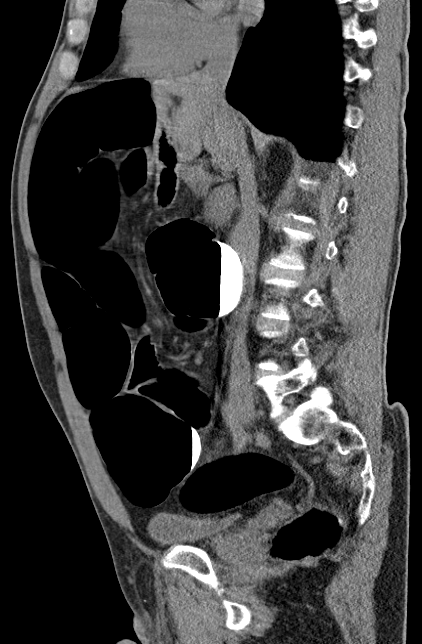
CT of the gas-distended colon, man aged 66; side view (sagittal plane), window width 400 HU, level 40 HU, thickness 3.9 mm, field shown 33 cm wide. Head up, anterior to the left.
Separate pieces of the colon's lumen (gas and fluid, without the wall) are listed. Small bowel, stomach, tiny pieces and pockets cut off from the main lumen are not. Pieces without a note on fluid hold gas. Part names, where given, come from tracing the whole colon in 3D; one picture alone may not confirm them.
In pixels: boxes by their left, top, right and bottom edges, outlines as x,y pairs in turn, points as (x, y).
Position: supine, as the fluid layers on the posterior side.
The plane lies 3 cm right of the midline. Colon lumen: 10 pieces.
1. Colonic loop: outline (140,80,147,83,147,96,154,110,151,138,146,143,114,148,97,144,95,154,74,167,59,207,64,248,69,255,50,260,37,247,29,206,32,167,43,128,57,106,69,96,113,82); 5.1 cm wide.
2. Colonic loop: (l=64, t=311, r=129, b=405); 4.8 cm wide.
3. Colonic loop: (l=70, t=162, r=116, b=241); 3.6 cm wide.
4. Colonic loop: outline (103,254,117,257,132,277,141,307,140,317,135,322,128,322,107,308,83,284,83,264,90,258); 3.4 cm wide.
5. Colonic loop: outline (132,395,193,429,199,439,193,467,169,487,161,501,147,506,134,501,132,491,141,489,105,460,97,443,94,432,106,425,109,415,92,422,92,415,103,405); 5.9 cm wide; fluid fills about 5%, tagged (880 HU), up to 8 mm deep, fluid at (l=190, t=429, r=199, b=467).
6. Colonic loop: (l=147, t=220, r=243, b=316); 5.2 cm wide; 20% of it is fluid, tagged bright, near 820 HU, up to 22 mm deep, fluid at (l=216, t=242, r=243, b=315).
7. Colonic loop: outline (166,373,181,377,203,396,206,401,207,417,202,423,193,425,174,410,166,395,162,379); 2.3 cm wide.
8. Colonic loop: (l=180, t=318, r=199, b=328); 0.8 cm wide.
9. Colonic loop: outline (243,456,258,456,278,464,287,471,288,480,217,509,197,509,186,502,186,488,197,473); 3.3 cm wide.
10. Rectum: (l=274, t=513, r=334, b=558); 2.7 cm wide.